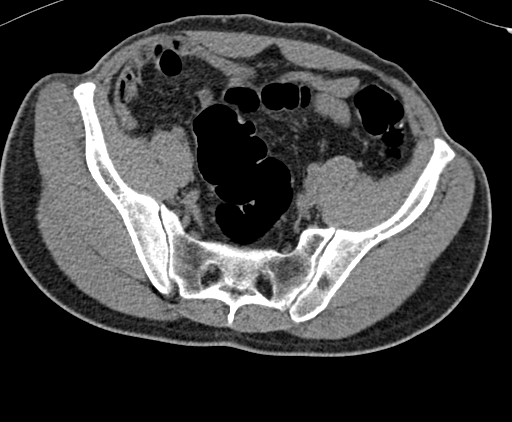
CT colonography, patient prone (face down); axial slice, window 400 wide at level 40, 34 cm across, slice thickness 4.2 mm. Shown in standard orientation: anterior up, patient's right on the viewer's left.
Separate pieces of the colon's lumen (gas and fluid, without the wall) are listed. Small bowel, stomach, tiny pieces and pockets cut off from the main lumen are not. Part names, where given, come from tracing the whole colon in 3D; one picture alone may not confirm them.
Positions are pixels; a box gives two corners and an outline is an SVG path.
Height: about 8 cm below the iliac crests. The open lumen of the colon shows in 3 places.
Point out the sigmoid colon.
Sigmoid colon near the rectum, near the midline, outline M214 107L231 111L239 126L252 125L253 131L246 136L265 147L264 155L256 158L254 165L273 160L288 175V201L267 226L249 237L231 234L221 222L219 210L235 208L247 219L245 207L254 208L256 198L235 201L222 197L217 191L220 184L206 178L199 165L195 121Z, 3.7 cm wide, gas-filled, no fluid; near the midline, x1=263 y1=85 x2=297 y2=108, 1.5 cm wide, filled with gas; on the patient's left, outline M371 86L387 94L390 97L391 104L395 105L397 103L401 111L400 117L394 122L392 123L390 119H386L383 122L384 128L377 133L368 130L365 126L362 114V103L367 96L365 90Z, 1.9 cm wide, no fluid.
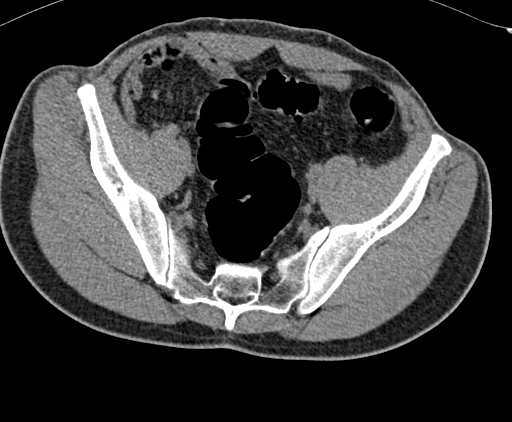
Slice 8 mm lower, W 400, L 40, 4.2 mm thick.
The open lumen of the colon shows in 4 places.
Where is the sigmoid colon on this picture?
Sigmoid colon near the rectum, near the midline, outline M199 124L220 131L248 127L244 133L226 132L219 136L228 140H257L262 151L247 162L252 164L266 155L275 157L287 165L288 176L297 186V201L289 217L250 256L225 253L214 237L208 219L209 204L220 199L243 205L253 195L249 191L235 195L216 189L219 178L205 174L200 166V150L207 136L200 132Z, 3.4 cm wide, gas-filled, no fluid; near the midline, x1=202 y1=91 x2=246 y2=120, 1.8 cm wide, gas-filled, no fluid; near the midline, outline M273 71L279 74L285 84L293 81L296 85L303 84L316 89L317 93L308 110H300L298 106H295L293 111H288L280 101L272 107L265 104L260 87L268 80L269 73Z, 1.6 cm wide, gas only; on the patient's left, outline M374 91L382 94L385 103L387 105H391L388 118L384 125L379 128L374 124L381 116L379 112L371 113L368 116L357 115L352 105V102L357 94L360 95L359 99L361 101L371 95Z, 1.3 cm wide, filled with gas.
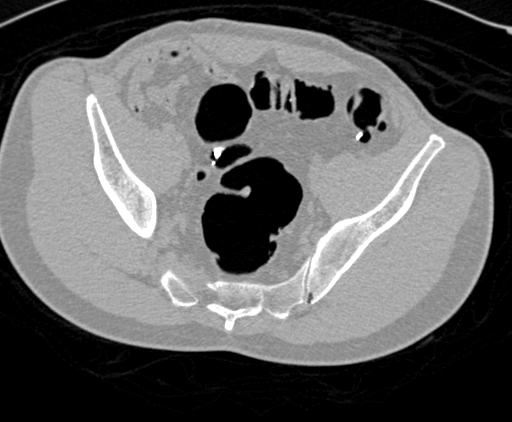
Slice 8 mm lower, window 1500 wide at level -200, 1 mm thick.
The open lumen of the colon shows in 6 places.
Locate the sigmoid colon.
On the patient's right, x1=196 y1=84 x2=251 y2=141, 3.3 cm wide, no fluid; sigmoid colon near the rectum, near the midline, x1=202 y1=158 x2=301 y2=272, 4.1 cm wide, filled with gas; near the midline, outline M232 146H244L249 149V152L241 156H238L225 166H218L216 162L222 153L227 148Z, 0.9 cm wide, gas, with bright residue at its wall; near the midline, x1=250 y1=72 x2=269 y2=109, 1.1 cm wide, gas-filled, no fluid; on the patient's left, x1=295 y1=80 x2=333 y2=118, 1.9 cm wide, gas only; on the patient's left, x1=354 y1=89 x2=380 y2=129, 1.3 cm wide, filled with gas.